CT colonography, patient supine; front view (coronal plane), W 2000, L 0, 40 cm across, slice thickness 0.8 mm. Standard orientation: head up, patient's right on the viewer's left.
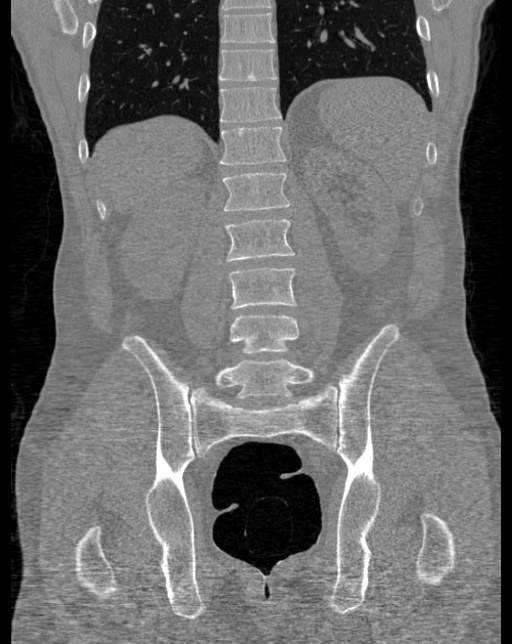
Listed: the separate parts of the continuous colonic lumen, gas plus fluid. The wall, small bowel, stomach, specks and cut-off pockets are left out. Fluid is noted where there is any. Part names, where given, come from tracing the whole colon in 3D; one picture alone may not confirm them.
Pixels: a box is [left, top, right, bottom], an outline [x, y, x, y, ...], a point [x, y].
The open lumen of the colon shows in one place.
1. Rectum near the sigmoid colon, across the midline: [212, 442, 320, 573]; 6.0 cm wide; gas-filled; some tagged residue lies along the wall.